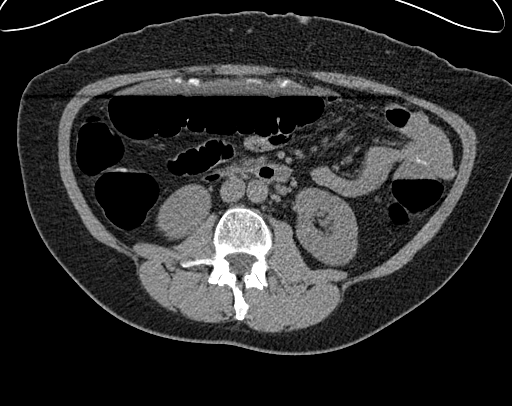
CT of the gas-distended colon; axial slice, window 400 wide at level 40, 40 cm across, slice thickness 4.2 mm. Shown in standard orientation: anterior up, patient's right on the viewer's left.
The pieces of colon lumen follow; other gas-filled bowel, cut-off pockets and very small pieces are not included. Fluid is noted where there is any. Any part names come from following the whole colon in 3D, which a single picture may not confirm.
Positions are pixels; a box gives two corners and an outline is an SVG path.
The fluid lies against the anterior wall of the bowel, so the patient is prone.
Height: about 6 cm above the top of the iliac crests. The open lumen of the colon shows in 4 places.
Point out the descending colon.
On the patient's left, x1=392 y1=162 x2=438 y2=207, 3.2 cm wide, fluid fills about 45%, untagged (50 HU), up to 16 mm deep, fluid at x1=392 y1=162 x2=438 y2=181.
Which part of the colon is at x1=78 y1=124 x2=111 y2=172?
Transverse colon, 2.5 cm wide.
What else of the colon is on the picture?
Ascending colon, on the patient's right, x1=96 y1=174 x2=156 y2=227, 3.7 cm wide.
Transverse colon, across the midline, x1=109 y1=75 x2=322 y2=137, 3.8 cm wide, about 35% fluid, not tagged, about 30 HU, up to 20 mm deep, fluid at x1=118 y1=75 x2=321 y2=100.